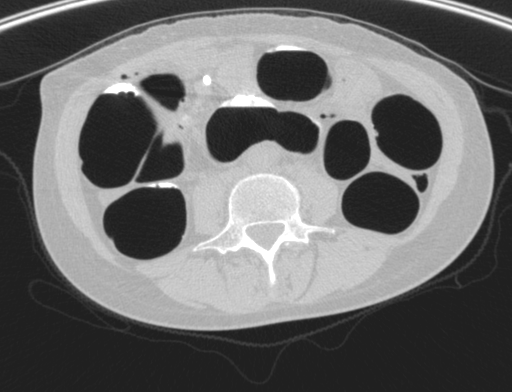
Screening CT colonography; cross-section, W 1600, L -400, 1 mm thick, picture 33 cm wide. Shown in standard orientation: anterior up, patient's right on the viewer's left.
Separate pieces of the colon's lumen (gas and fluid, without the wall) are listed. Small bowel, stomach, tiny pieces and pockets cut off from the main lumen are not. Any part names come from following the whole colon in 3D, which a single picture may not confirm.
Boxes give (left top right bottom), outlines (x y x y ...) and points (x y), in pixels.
Position: prone, as the fluid layers on the front side.
Height: about 4 cm above the iliac crests. 9 separate pieces of colon lumen.
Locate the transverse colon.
Near the midline, (258 45 326 100), 3.5 cm wide, fluid fills about 10%, tagged bright, near 370 HU, up to 6 mm deep, fluid at (265 45 307 53); on the patient's left, (372 95 441 168), 3.9 cm wide, no fluid.
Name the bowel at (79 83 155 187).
Upper cecum or lowest ascending colon, 4.3 cm wide, 5% of it is fluid, tagged bright, near 1170 HU, up to 10 mm deep, fluid at (103 83 139 97).
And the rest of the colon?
Ascending colon, on the patient's right, (104 183 185 258), 4.5 cm wide, under 5% fluid, tagged (610 HU), up to 4 mm deep, fluid at (159 183 175 188).
Upper cecum or lowest ascending colon, on the patient's right, outline (158 136 160 136 160 146 162 148 168 145 179 146 182 167 177 174 170 177 138 181 137 178 147 159 151 145), 2.0 cm wide, filled with gas.
Cecum, on the patient's right, (141 75 183 108), 1.8 cm wide, no fluid.
Sigmoid colon, across the midline, outline (237 96 260 97 271 103 277 113 291 112 307 118 317 128 313 148 305 152 292 150 275 139 264 138 251 143 233 159 219 160 209 148 207 125 218 105), 3.1 cm wide, fluid fills about 10%, tagged (610 HU), up to 9 mm deep, fluid at (218 96 272 109).
Sigmoid colon, on the patient's left, (325 121 369 178), 2.8 cm wide, gas-filled, no fluid.
Descending colon, on the patient's left, (342 173 418 232), 3.6 cm wide, filled with gas.